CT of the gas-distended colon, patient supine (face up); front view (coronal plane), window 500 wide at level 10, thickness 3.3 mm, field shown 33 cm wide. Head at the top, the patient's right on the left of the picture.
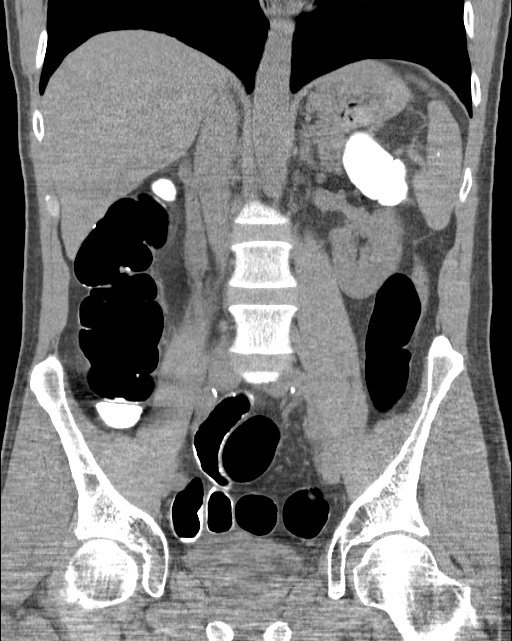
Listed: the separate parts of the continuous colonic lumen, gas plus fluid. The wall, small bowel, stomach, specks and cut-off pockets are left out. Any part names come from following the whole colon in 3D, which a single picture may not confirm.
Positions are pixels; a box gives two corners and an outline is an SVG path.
8 separate pieces of colon lumen.
1. Ascending colon near the cecum, on the patient's right: x1=75 y1=195 x2=165 y2=401; 4.3 cm wide; a little fluid, contrast-tagged, about 550 HU, fluid at x1=110 y1=396 x2=129 y2=401.
2. Cecum near the ascending colon, on the patient's right: outline M101 403L117 404L118 406H124V413L128 417H130L133 413L137 414L132 422L117 426L116 424L108 422L102 416L98 407Z; 1.2 cm wide; filled with fluid, tagged bright, near 2420 HU.
3. Ascending colon near the right colic (hepatic) flexure, on the patient's right: x1=153 y1=180 x2=174 y2=199; 1.1 cm wide; filled with fluid, tagged (1120 HU).
4. Sigmoid colon, near the midline: x1=224 y1=417 x2=277 y2=479; 3.0 cm wide; filled with gas.
5. Sigmoid colon, near the midline: x1=236 y1=495 x2=275 y2=533; 2.2 cm wide; gas-filled, no fluid.
6. Sigmoid colon, on the patient's left: x1=284 y1=491 x2=327 y2=536; 2.2 cm wide; gas-filled, no fluid.
7. Descending colon, on the patient's left: x1=344 y1=137 x2=406 y2=204; 2.9 cm wide; filled with fluid, tagged (1450 HU).
8. Descending colon near the sigmoid colon, on the patient's left: x1=366 y1=276 x2=419 y2=405; 2.9 cm wide; no fluid.